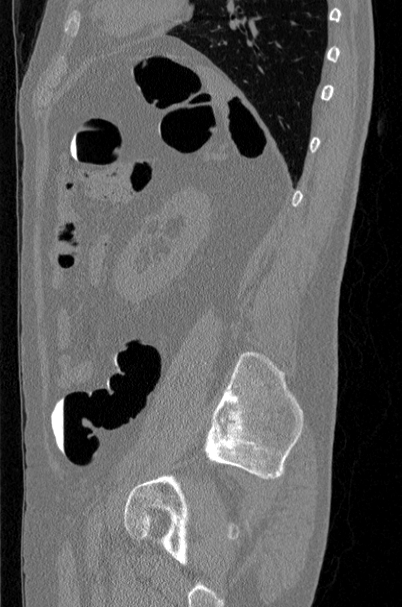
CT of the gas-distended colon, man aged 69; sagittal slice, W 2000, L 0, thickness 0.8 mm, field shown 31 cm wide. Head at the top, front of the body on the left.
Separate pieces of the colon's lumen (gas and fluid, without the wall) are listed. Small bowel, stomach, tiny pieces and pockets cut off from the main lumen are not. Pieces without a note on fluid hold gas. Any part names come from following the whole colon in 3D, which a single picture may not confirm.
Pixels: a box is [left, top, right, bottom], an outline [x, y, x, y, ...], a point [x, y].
Patient prone (lying on the front): fluid settles along the front wall.
The plane lies 6 cm left of the midline. 5 separate pieces of colon lumen.
1. Sigmoid colon near the descending colon: outline [132, 341, 155, 348, 160, 359, 159, 376, 145, 395, 144, 406, 121, 425, 107, 429, 93, 425, 85, 416, 80, 419, 81, 426, 91, 431, 86, 437, 94, 436, 98, 442, 87, 463, 75, 463, 59, 449, 52, 429, 52, 412, 62, 398, 74, 392, 90, 397, 96, 390, 105, 389, 113, 394, 110, 379, 117, 373, 126, 373, 121, 370, 118, 355]; 2.8 cm wide; about 10% fluid, tagged bright, near 1140 HU, up to 12 mm deep, fluid at [51, 399, 65, 453].
2. Transverse colon: [70, 119, 120, 164]; 2.5 cm wide; about 10% fluid, contrast-tagged, about 1260 HU, up to 7 mm deep, fluid at [70, 136, 78, 158].
3. Descending colon running into the splenic flexure: [134, 57, 200, 107]; 3.1 cm wide.
4. Descending colon: [161, 105, 214, 152]; 3.2 cm wide.
5. Descending colon: [190, 94, 209, 102]; 0.6 cm wide.